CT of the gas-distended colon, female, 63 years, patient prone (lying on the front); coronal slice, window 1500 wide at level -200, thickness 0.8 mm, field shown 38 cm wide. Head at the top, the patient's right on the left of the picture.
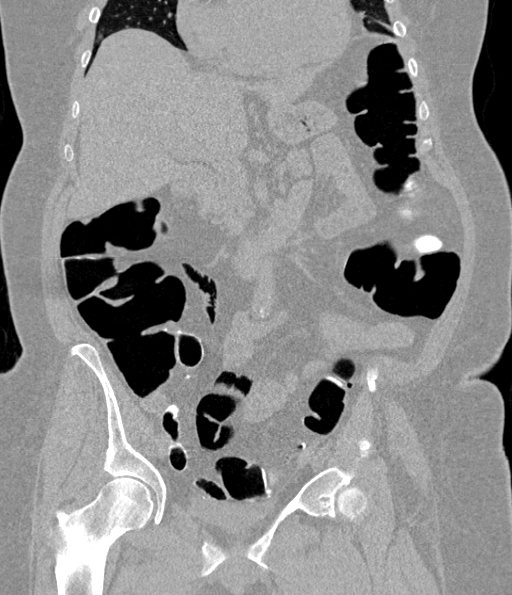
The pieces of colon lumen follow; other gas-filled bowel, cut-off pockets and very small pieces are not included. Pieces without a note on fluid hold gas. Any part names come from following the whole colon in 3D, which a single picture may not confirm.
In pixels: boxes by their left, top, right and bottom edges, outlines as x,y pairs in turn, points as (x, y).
Colon lumen: 8 pieces.
1. Hepatic flexure, on the patient's right: outline (147,198,156,199,159,205,151,226,154,238,149,245,134,250,106,240,102,252,61,256,62,235,70,224,79,222,86,226,115,206,131,202,136,212,143,212,146,209,143,200); 2.9 cm wide.
2. Ascending colon running into the cecum, on the patient's right: outline (75,257,107,257,113,269,122,273,134,264,151,262,162,271,154,279,155,284,173,276,183,286,179,318,150,325,139,333,142,337,160,332,172,336,174,357,166,379,142,397,129,385,108,347,107,343,114,339,101,336,78,309,78,305,93,296,119,307,135,295,112,299,100,293,116,286,119,276,114,275,75,300,69,292,64,266,65,259); 3.7 cm wide; gas, with bright residue at its wall.
3. Sigmoid colon, near the midline: outline (227,457,228,459,229,457,235,457,244,461,246,464,243,468,248,471,254,469,258,475,260,472,263,492,239,499,232,496,225,486,222,470,216,467,219,460,226,459); 2.2 cm wide.
4. Sigmoid colon near the descending colon, on the patient's left: (l=305, t=381, r=344, b=433); 2.2 cm wide; gas-filled; some tagged residue lies along the wall.
5. Junction of the sigmoid and descending colon, on the patient's left: (l=336, t=360, r=353, b=378); 1.0 cm wide.
6. Transverse colon, on the patient's left: outline (384,244,395,257,394,269,402,261,413,262,413,282,426,274,421,257,437,253,456,255,459,271,455,287,437,317,394,314,374,300,375,284,368,291,362,284,357,287,348,281,344,273,351,254); 3.0 cm wide.
7. Left colic (splenic) flexure running into the transverse colon, on the patient's left: outline (383,44,395,46,403,67,394,72,405,73,411,84,397,92,412,93,414,100,415,118,403,119,401,123,416,127,414,133,404,137,414,141,415,151,407,157,418,161,418,169,407,174,397,191,385,191,376,185,375,172,389,166,374,155,383,144,378,141,369,145,356,131,356,117,368,109,351,112,347,107,350,95,369,81,370,52); 2.9 cm wide; gas-filled; some tagged residue lies along the wall.
8. Transverse colon, on the patient's left: (l=415, t=236, r=440, b=252); 1.2 cm wide; fluid-filled, almost no gas, tagged (1070 HU).